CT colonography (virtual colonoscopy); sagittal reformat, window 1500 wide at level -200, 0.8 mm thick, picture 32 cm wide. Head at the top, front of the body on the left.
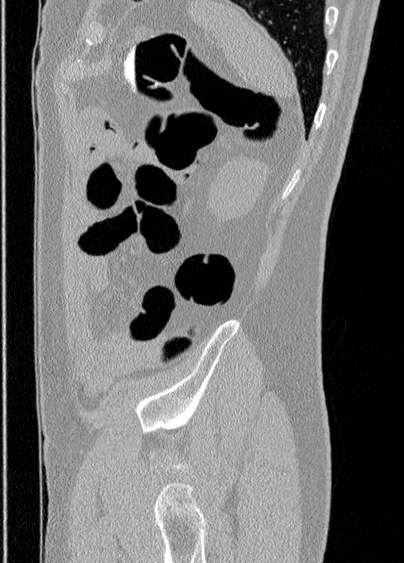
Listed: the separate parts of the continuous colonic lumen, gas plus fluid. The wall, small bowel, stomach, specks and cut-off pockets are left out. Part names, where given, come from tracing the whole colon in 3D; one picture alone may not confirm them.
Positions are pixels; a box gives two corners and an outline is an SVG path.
Patient prone (face down): fluid settles along the front wall.
The plane lies 11 cm left of the midline. Colon lumen: 5 pieces.
1. Left colic (splenic) flexure: outline M166 34L175 35L185 42L182 56L172 42L169 44L170 50L179 61L176 75L166 81L143 73L141 75L144 80L153 83L146 86L148 89L164 88L169 92V98L161 99L142 92L137 84L131 83L125 75L124 61L133 47Z; 2.9 cm wide; fluid fills about 15%, tagged (730 HU), up to 10 mm deep, fluid at x1=124 y1=47 x2=136 y2=85.
2. Transverse colon: x1=146 y1=113 x2=216 y2=169; 3.1 cm wide; no fluid.
3. Sigmoid-descending junction: outline M181 338H185L189 342L188 345L175 354L170 355L169 357L167 355L166 356V343L168 344L169 342L175 339Z; 1.0 cm wide; gas only.
4. Descending colon: x1=175 y1=255 x2=234 y2=304; 3.1 cm wide; gas-filled, no fluid.
5. Descending colon near the left colic (splenic) flexure: outline M189 51L192 57L220 79L237 88L272 98L279 114L271 135L249 137L245 131L256 130L260 125L258 121L236 126L204 108L191 92V82L184 74Z; 2.8 cm wide; no fluid.